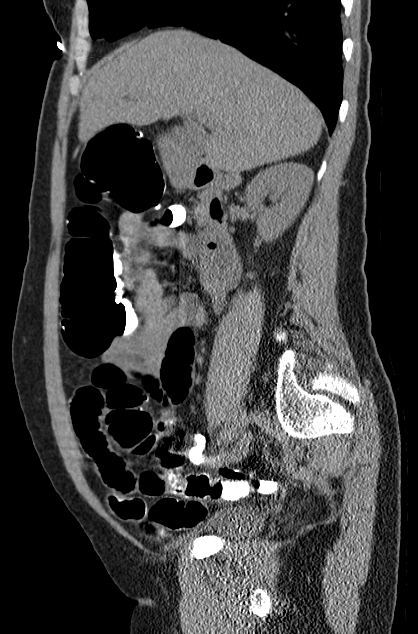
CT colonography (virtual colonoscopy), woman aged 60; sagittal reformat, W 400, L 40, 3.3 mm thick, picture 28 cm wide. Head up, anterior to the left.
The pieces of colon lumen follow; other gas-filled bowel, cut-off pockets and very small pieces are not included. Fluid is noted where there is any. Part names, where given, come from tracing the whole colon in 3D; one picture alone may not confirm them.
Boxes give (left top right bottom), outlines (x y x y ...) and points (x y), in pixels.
Position: supine (lying on the back), as the fluid layers on the posterior side.
The plane lies 5 cm right of the midline. Colon lumen: 8 pieces.
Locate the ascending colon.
(163 207 184 226), 1.2 cm wide, 75% of it is fluid, contrast-tagged, about 1210 HU, up to 10 mm deep, fluid at (170 207 184 226).
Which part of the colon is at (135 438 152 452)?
Cecum, 0.5 cm wide.
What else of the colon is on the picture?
Transverse colon, (61 240 136 357), 3.9 cm wide, about 10% fluid, tagged bright, near 1210 HU, fluid at (112 250 136 334).
Transverse colon near the hepatic flexure, (69 209 106 234), 1.6 cm wide.
Hepatic flexure, (77 178 97 200), 1.0 cm wide.
Hepatic flexure, outline (120 125 130 127 133 138 150 145 163 184 159 197 138 211 120 203 111 188 102 189 102 184 82 169 89 143 108 128), 3.7 cm wide.
Cecum, (107 411 150 446), 2.0 cm wide.
Cecum, (109 385 140 405), 1.3 cm wide.